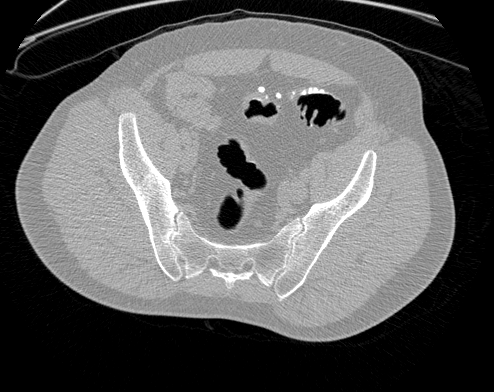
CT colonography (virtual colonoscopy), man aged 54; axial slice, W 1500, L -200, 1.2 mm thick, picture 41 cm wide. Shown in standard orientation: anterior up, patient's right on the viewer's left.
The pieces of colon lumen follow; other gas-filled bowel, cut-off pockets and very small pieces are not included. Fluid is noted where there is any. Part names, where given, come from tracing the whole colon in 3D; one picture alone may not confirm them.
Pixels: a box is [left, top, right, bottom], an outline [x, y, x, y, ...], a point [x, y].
Position: prone (lying on the front), as the fluid layers on the anterior side.
The slice lies about 9 cm below the top of the iliac crests. The open lumen of the colon shows in 4 places.
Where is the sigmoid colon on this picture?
Near the midline, outline [255, 98, 263, 99, 260, 101, 262, 107, 265, 107, 270, 103, 274, 107, 274, 110, 276, 112, 267, 116, 261, 113, 256, 113, 248, 117, 245, 113, 250, 107, 250, 102], 1.0 cm wide; on the patient's left, outline [309, 88, 323, 90, 327, 92, 328, 96, 329, 95, 334, 100, 338, 101, 338, 114, 339, 115, 343, 112, 343, 116, 338, 119, 335, 114, 331, 118, 327, 118, 322, 125, 319, 125, 314, 122, 319, 112, 317, 108, 314, 108, 308, 120, 308, 124, 306, 117, 308, 105, 305, 103, 302, 106, 302, 103, 298, 104, 298, 102, 301, 97, 300, 93], 1.7 cm wide, fluid fills about 15%, tagged bright, near 780 HU, up to 8 mm deep, fluid at [300, 88, 327, 96].
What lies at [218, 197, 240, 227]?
Rectum near the sigmoid colon, 1.6 cm wide.
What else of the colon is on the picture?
Rectosigmoid region, near the midline, outline [230, 141, 236, 142, 242, 151, 244, 160, 247, 163, 254, 164, 255, 168, 261, 172, 264, 179, 262, 186, 260, 185, 259, 187, 251, 188, 240, 178, 229, 173, 227, 170, 228, 168, 223, 165, 220, 160, 221, 158, 218, 156, 218, 148, 222, 145, 229, 145], 1.9 cm wide.